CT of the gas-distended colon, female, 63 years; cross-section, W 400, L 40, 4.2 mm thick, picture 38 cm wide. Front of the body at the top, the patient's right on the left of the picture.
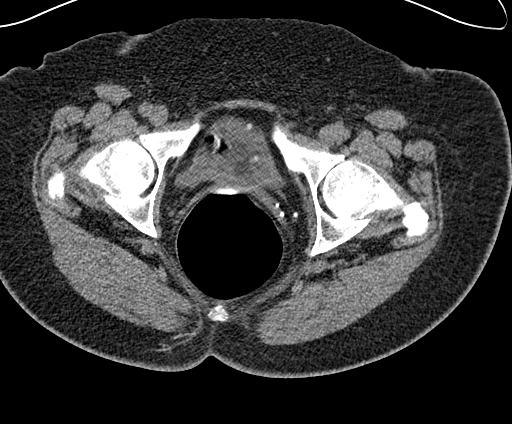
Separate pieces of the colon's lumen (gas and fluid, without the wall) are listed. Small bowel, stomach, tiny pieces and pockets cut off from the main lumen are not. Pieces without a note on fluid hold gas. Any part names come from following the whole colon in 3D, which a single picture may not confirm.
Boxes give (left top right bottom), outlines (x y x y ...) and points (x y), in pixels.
The fluid lies against the front wall of the bowel, so the patient is prone (face down).
Height: about 14 cm below the iliac crests. Colon lumen: one piece.
1. Rectum, near the midline: (178 188 280 297); 7.1 cm wide; a little fluid, about 190 HU, up to 7 mm deep, fluid at (207 188 240 196).
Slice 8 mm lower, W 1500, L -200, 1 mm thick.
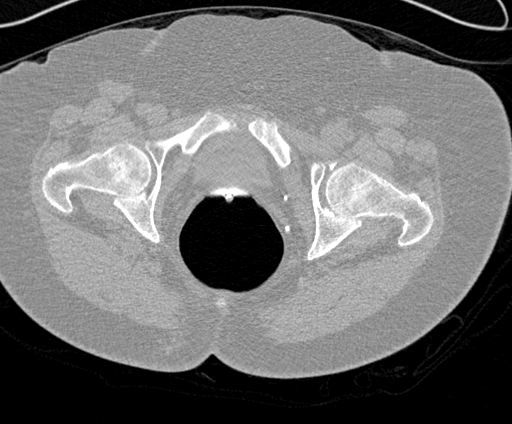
One piece of colon lumen.
1. Rectum, near the midline: (180 187 282 291); 6.9 cm wide; 5% of it is fluid, tagged bright, near 640 HU, up to 10 mm deep, fluid at (207 187 249 199).
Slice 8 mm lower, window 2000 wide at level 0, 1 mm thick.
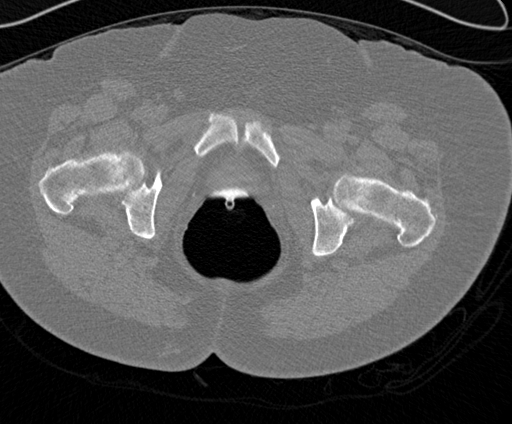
One piece of colon lumen.
1. Rectum: (183 188 279 281); 6.1 cm wide; about 5% fluid, tagged (820 HU), up to 9 mm deep, fluid at (209 188 248 199).